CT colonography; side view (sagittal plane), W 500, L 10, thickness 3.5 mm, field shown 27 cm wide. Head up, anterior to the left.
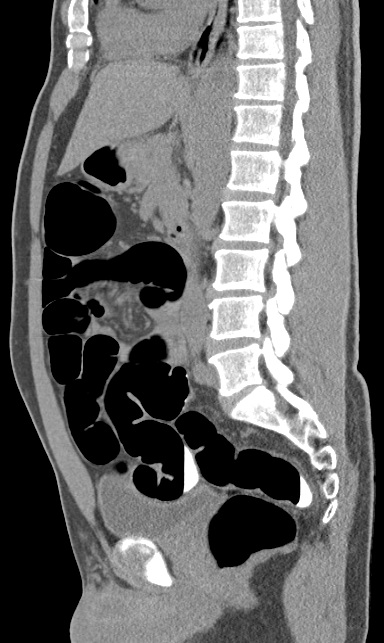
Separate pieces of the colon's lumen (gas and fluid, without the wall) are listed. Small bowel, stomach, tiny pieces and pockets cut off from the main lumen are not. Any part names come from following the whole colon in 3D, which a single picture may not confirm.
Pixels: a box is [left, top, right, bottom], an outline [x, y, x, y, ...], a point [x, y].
Patient supine (face up): fluid settles along the posterior wall.
The plane lies in the midline. The open lumen of the colon shows in 5 places.
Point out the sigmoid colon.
Outline [163, 364, 168, 366, 167, 378, 174, 375, 176, 368, 184, 371, 186, 394, 174, 417, 153, 416, 131, 389, 125, 389, 123, 394, 141, 413, 128, 422, 130, 426, 145, 421, 163, 424, 174, 431, 192, 457, 195, 484, 169, 499, 161, 499, 157, 493, 162, 479, 174, 482, 174, 473, 165, 470, 161, 460, 144, 461, 141, 453, 129, 453, 107, 408, 112, 381, 125, 365, 137, 369], 2.8 cm wide, about 10% fluid, tagged bright, near 570 HU, up to 12 mm deep, fluid at [181, 446, 197, 492]; [135, 467, 155, 495], 1.4 cm wide, no fluid; sigmoid colon near the rectum, outline [190, 412, 200, 415, 212, 426, 214, 434, 230, 445, 232, 464, 242, 452, 257, 451, 290, 465, 304, 480, 310, 493, 309, 502, 273, 496, 258, 485, 241, 486, 230, 480, 222, 484, 212, 482, 197, 458, 208, 443, 191, 446, 186, 432, 177, 426, 178, 419], 2.5 cm wide, 5% of it is fluid, contrast-tagged, about 760 HU, up to 10 mm deep, fluid at [297, 476, 310, 503].
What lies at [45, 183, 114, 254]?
Transverse colon, 4.1 cm wide, gas-filled, no fluid.
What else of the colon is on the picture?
Rectum, [211, 496, 293, 565], 3.8 cm wide, filled with gas.